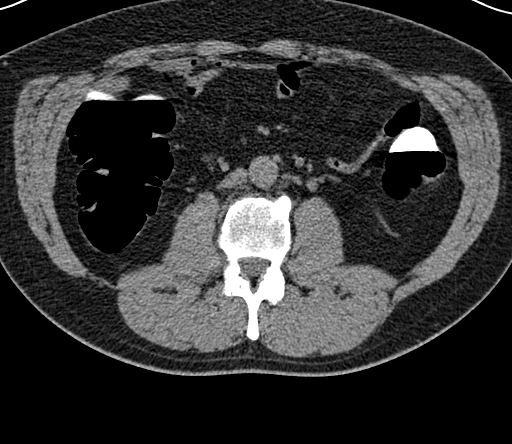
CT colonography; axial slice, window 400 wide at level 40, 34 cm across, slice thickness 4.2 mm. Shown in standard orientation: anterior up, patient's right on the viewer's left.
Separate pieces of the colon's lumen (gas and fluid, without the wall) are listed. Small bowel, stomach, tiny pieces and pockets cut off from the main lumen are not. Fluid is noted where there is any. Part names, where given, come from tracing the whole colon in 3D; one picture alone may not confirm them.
Boxes give (left top right bottom), outlines (x y x y ...) and points (x y), in pixels.
Patient prone: fluid settles along the front wall.
Height: about 5 cm above the top of the iliac crests. 3 separate pieces of colon lumen.
1. Stretch from the ascending colon to the cecum, on the patient's right: (68 92 173 251); 3.9 cm wide; about 5% fluid, tagged bright, near 280 HU, up to 8 mm deep, fluid at (85 92 116 103) and (134 95 161 101).
2. Descending colon, on the patient's left: (385 176 402 194); 0.7 cm wide.
3. Descending colon, on the patient's left: (387 127 443 184); 2.8 cm wide; fluid fills about 40%, tagged bright, near 990 HU, up to 18 mm deep, fluid at (390 127 437 153).
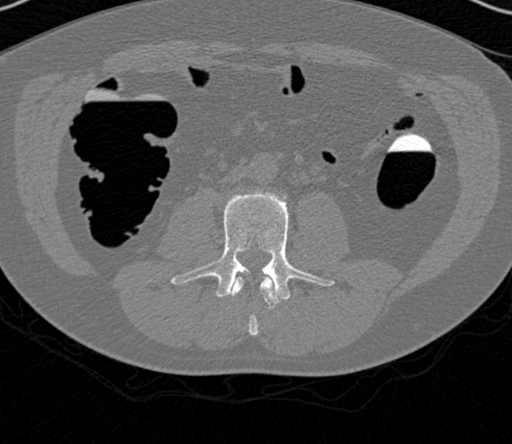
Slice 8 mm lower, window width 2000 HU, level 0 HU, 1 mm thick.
Colon lumen: 2 pieces.
1. Cecum near the ascending colon, on the patient's right: (70 90 176 246); 4.5 cm wide; fluid fills about 5%, tagged bright, near 290 HU, up to 10 mm deep, fluid at (84 90 164 104).
2. Descending colon, on the patient's left: (377 134 434 207); 3.4 cm wide; 20% of it is fluid, tagged (990 HU), up to 13 mm deep, fluid at (388 134 431 153).
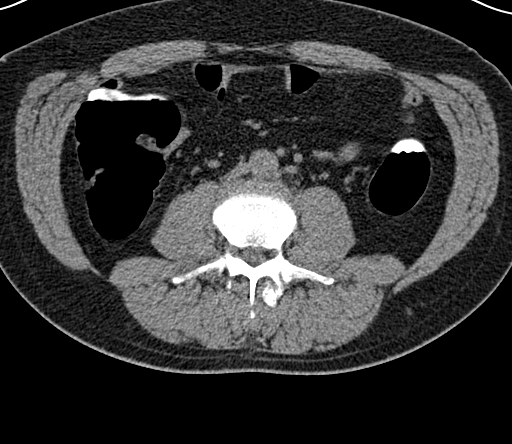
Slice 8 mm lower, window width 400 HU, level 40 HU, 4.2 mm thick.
Colon lumen: 2 pieces.
1. Cecum near the ascending colon, on the patient's right: (77 89 179 235); 4.0 cm wide; fluid fills about 10%, contrast-tagged, about 260 HU, up to 10 mm deep, fluid at (84 89 164 103).
2. Descending colon, on the patient's left: (371 140 427 212); 3.1 cm wide; about 10% fluid, tagged bright, near 970 HU, up to 11 mm deep, fluid at (392 140 423 155).